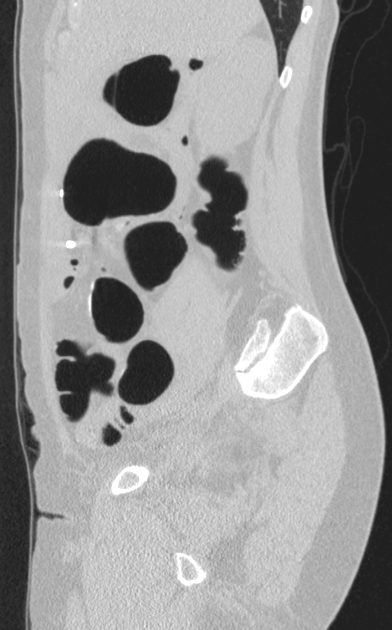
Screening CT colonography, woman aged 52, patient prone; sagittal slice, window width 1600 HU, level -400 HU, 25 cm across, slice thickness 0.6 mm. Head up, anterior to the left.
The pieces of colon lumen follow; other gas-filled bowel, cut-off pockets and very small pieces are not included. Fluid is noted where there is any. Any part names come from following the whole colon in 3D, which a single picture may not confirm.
Positions are pixels; a box gives two corners and an outline is an SVG path.
The plane lies 5 cm right of the midline. Colon lumen: 7 pieces.
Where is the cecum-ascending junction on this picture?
x1=126 y1=223 x2=186 y2=288, 3.4 cm wide; ascending colon near the cecum, outline M213 159L222 163L225 172L239 178L245 190L244 206L232 215L234 223L230 227L234 232L242 233L240 238L243 246L237 252L235 262L232 258V265L228 267L220 263L218 254L209 244L200 241L194 223L195 215L209 211L207 204L213 199L210 190L200 181L204 164Z, 2.1 cm wide.
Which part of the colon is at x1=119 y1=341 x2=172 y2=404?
Sigmoid colon, 2.8 cm wide.
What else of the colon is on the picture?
Transverse colon, outline M65 340L72 342L85 357L101 355L113 362L111 374L106 381L110 390L107 392L98 387H91L85 409L76 419H71L61 405V396L71 395L73 392L59 390L56 380L57 366L62 360H77L74 355L58 353L59 344Z, 2.0 cm wide.
Cecum, x1=64 y1=139 x2=174 y2=224, 4.7 cm wide.
Sigmoid colon, x1=92 y1=278 x2=142 y2=341, 3.1 cm wide, gas-filled; some tagged residue lies along the wall.
Transverse colon near the right colic (hepatic) flexure, x1=104 y1=56 x2=178 y2=125, 3.8 cm wide.